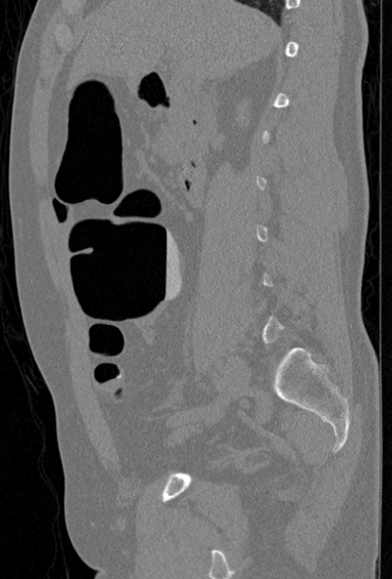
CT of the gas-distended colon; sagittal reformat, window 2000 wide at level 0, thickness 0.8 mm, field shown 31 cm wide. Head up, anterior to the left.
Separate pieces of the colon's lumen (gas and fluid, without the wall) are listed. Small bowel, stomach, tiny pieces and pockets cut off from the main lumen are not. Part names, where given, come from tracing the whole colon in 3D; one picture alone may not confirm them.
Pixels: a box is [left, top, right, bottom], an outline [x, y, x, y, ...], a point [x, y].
The fluid lies against the posterior wall of the bowel, so the patient is supine (face up).
The plane lies 4 cm right of the midline. Colon lumen: 5 pieces.
1. Transverse colon: [55, 81, 121, 203]; 4.7 cm wide; gas-filled, no fluid.
2. Cecum: [69, 219, 181, 320]; 6.8 cm wide; fluid fills about 10%, contrast-tagged, about 320 HU, up to 15 mm deep, fluid at [163, 232, 181, 299].
3. Sigmoid colon: [89, 324, 123, 355]; 2.3 cm wide; gas-filled, no fluid.
4. Sigmoid colon: [95, 364, 118, 381]; 1.3 cm wide; gas-filled, no fluid.
5. Cecum-ascending junction: [114, 190, 160, 216]; 2.0 cm wide; filled with gas.